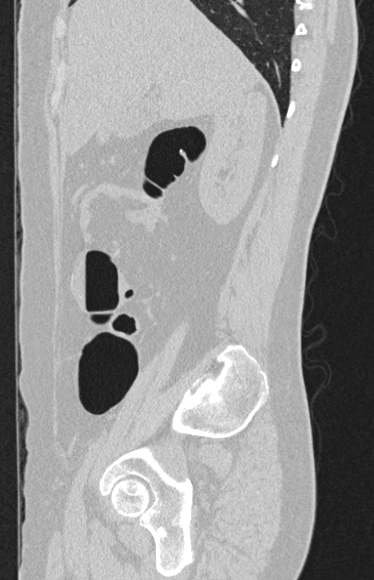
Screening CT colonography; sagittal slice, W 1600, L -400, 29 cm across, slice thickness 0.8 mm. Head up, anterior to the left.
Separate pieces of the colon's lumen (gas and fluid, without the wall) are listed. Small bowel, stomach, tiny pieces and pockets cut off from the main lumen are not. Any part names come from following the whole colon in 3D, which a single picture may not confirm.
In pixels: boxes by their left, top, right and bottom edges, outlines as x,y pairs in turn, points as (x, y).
The fluid lies against the anterior wall of the bowel, so the patient is prone (lying on the front).
The plane lies 6 cm right of the midline. The open lumen of the colon shows in 5 places.
| Part | Place | Width | Content |
| --- | --- | --- | --- |
| transverse colon | (l=70, t=251, r=117, b=311) | 3.6 cm | about 30% fluid, untagged (20 HU), up to 13 mm deep, fluid at (l=70, t=252, r=86, b=309) |
| cecum | (l=79, t=333, r=137, b=413) | 4.4 cm | gas-filled, no fluid |
| transverse colon | (l=92, t=315, r=109, b=323) | 0.6 cm | filled with gas |
| transverse colon near the right colic (hepatic) flexure | (l=144, t=181, r=160, b=197) | 0.8 cm | gas-filled, no fluid |
| right colic (hepatic) flexure | outline (184,127,194,127,201,132,205,142,204,148,192,160,180,148,178,154,184,160,183,169,178,175,173,173,174,179,163,188,145,173,151,144,159,134) | 2.5 cm | gas only |